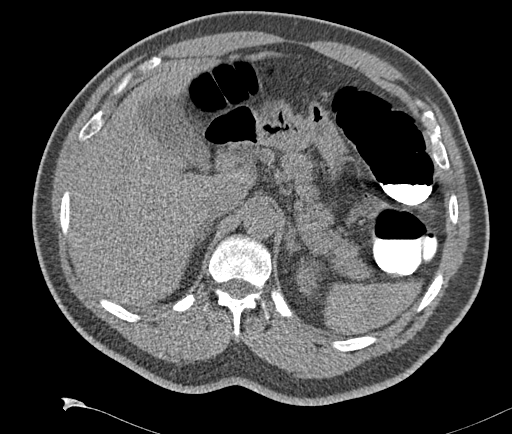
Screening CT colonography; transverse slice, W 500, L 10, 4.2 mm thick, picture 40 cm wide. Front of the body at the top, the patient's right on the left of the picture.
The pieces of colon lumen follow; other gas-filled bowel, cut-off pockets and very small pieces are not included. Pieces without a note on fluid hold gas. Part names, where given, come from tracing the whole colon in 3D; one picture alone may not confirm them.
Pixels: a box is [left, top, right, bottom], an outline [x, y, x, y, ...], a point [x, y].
Position: supine, as the fluid layers on the posterior side.
The slice lies about 13 cm above the iliac crests. 5 separate pieces of colon lumen.
1. Transverse colon running into the hepatic flexure, on the patient's right: [192, 75, 223, 107]; 1.9 cm wide.
2. Transverse colon near the hepatic flexure, near the midline: outline [221, 67, 228, 67, 233, 69, 246, 92, 243, 97, 238, 98, 237, 100, 231, 100, 226, 96, 215, 76, 215, 71]; 1.5 cm wide.
3. Transverse colon near the hepatic flexure, near the midline: outline [238, 64, 247, 65, 252, 70, 256, 82, 256, 87, 253, 91, 251, 91, 244, 82, 236, 67, 236, 65]; 1.0 cm wide.
4. Transverse colon, on the patient's left: outline [345, 89, 353, 90, 350, 97, 365, 92, 385, 103, 390, 112, 411, 119, 414, 126, 408, 132, 418, 131, 424, 146, 413, 153, 417, 156, 424, 152, 424, 159, 429, 159, 432, 166, 430, 190, 422, 201, 405, 204, 384, 190, 383, 181, 377, 178, 358, 144, 337, 121, 343, 105, 334, 107, 334, 100]; 4.1 cm wide; 15% of it is fluid, contrast-tagged, about 1670 HU, up to 18 mm deep, fluid at [383, 182, 430, 204].
5. Descending colon, on the patient's left: [376, 212, 434, 274]; 3.7 cm wide; about 65% fluid, contrast-tagged, about 580 HU, up to 31 mm deep, fluid at [376, 235, 434, 274].
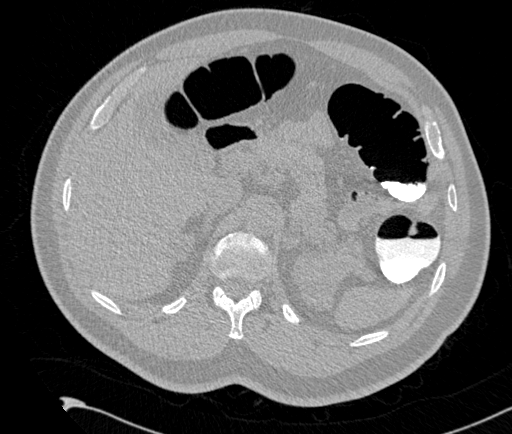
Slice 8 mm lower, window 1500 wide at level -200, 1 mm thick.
5 separate pieces of colon lumen.
1. Hepatic flexure, on the patient's right: outline [176, 92, 184, 98, 196, 116, 196, 123, 191, 127, 189, 126, 185, 128, 177, 124, 175, 125, 169, 120, 167, 116, 166, 106, 171, 96]; 1.9 cm wide.
2. Transverse colon running into the hepatic flexure, near the midline: [184, 57, 261, 119]; 3.9 cm wide.
3. Transverse colon, near the midline: outline [279, 54, 283, 54, 290, 58, 293, 62, 294, 69, 288, 81, 282, 87, 272, 92, 266, 99, 266, 94, 257, 72, 256, 60, 259, 56, 267, 55, 271, 59, 273, 56]; 2.4 cm wide.
4. Transverse colon, on the patient's left: outline [348, 84, 362, 86, 398, 104, 392, 119, 403, 111, 417, 122, 415, 130, 419, 134, 411, 139, 422, 139, 425, 155, 420, 161, 427, 163, 424, 191, 418, 198, 403, 201, 393, 196, 375, 177, 377, 167, 362, 159, 359, 151, 363, 147, 349, 144, 348, 133, 339, 135, 328, 113, 328, 104, 333, 93]; 3.9 cm wide; fluid fills about 10%, tagged (1750 HU), up to 18 mm deep, fluid at [381, 179, 424, 201].
5. Descending colon, on the patient's left: [377, 216, 438, 283]; 3.4 cm wide; fluid fills about 75%, tagged bright, near 790 HU, up to 38 mm deep, fluid at [377, 236, 438, 283].
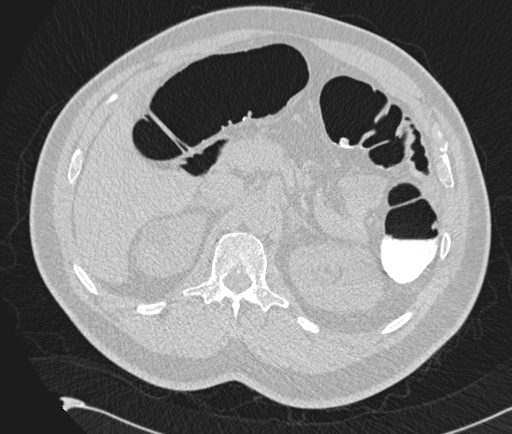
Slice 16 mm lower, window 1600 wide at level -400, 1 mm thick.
Colon lumen: 5 pieces.
1. Hepatic flexure, on the patient's right: outline [146, 116, 159, 127, 181, 153, 164, 159, 154, 159, 143, 154, 134, 142, 133, 130, 140, 120, 149, 121]; 2.3 cm wide.
2. Transverse colon running into the hepatic flexure, across the midline: outline [274, 44, 284, 44, 299, 52, 308, 73, 304, 86, 277, 111, 252, 117, 248, 109, 237, 122, 228, 119, 215, 133, 189, 145, 150, 108, 159, 88, 192, 63, 213, 55, 247, 52]; 5.4 cm wide.
3. Transverse colon, on the patient's left: outline [341, 76, 365, 83, 374, 93, 377, 90, 384, 95, 386, 101, 374, 116, 374, 124, 388, 114, 392, 105, 400, 110, 401, 117, 394, 131, 395, 137, 403, 137, 400, 161, 386, 167, 372, 160, 370, 151, 390, 141, 384, 139, 364, 146, 365, 140, 376, 133, 374, 128, 365, 131, 353, 144, 345, 136, 338, 142, 329, 136, 320, 96, 330, 80]; 4.2 cm wide; gas, with bright residue at its wall.
4. Descending colon, on the patient's left: [384, 199, 437, 283]; 4.0 cm wide; fluid fills about 55%, contrast-tagged, about 1300 HU, up to 39 mm deep, fluid at [384, 234, 437, 283].
5. Descending colon, on the patient's left: [389, 184, 419, 205]; 1.4 cm wide.